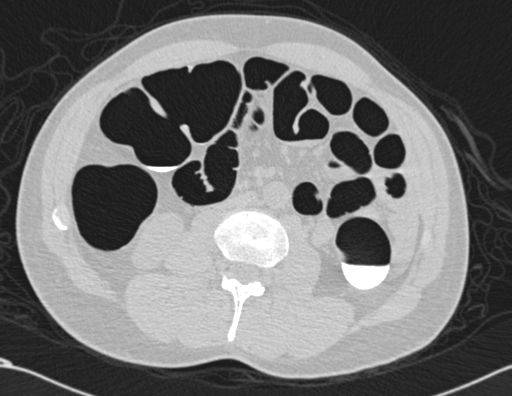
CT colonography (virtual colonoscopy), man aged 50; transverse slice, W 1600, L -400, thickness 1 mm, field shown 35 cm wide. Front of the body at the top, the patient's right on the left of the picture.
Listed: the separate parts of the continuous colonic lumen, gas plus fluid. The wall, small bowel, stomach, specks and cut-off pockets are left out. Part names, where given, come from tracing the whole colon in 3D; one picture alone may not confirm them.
Boxes give (left top right bottom), outlines (x y x y ...) and points (x y), in pixels.
The fluid lies against the back wall of the bowel, so the patient is supine (face up).
Level: about 4 cm above the top of the iliac crests. Colon lumen: 3 pieces.
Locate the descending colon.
On the patient's left, (336 218 389 288), 2.9 cm wide, 30% of it is fluid, contrast-tagged, about 1000 HU, up to 18 mm deep, fluid at (343 262 388 288).
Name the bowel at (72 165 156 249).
Ascending colon, 4.8 cm wide, filled with gas.
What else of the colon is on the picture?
Transverse colon, on the patient's right, outline (216 61 231 64 240 78 231 113 225 125 205 141 196 141 189 125 181 123 178 127 190 150 173 169 148 168 130 144 116 142 102 130 100 118 105 107 133 88 146 96 156 114 167 117 159 101 144 87 144 77 184 67 191 73 198 65), 4.0 cm wide, under 5% fluid, contrast-tagged, about 1120 HU, up to 4 mm deep, fluid at (148 166 175 171).